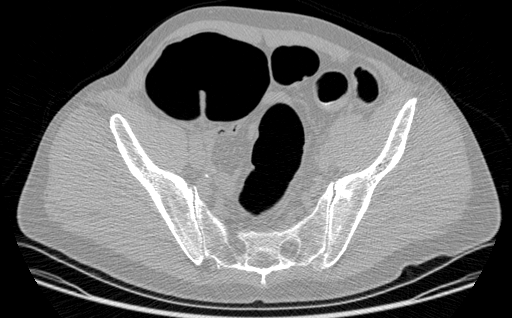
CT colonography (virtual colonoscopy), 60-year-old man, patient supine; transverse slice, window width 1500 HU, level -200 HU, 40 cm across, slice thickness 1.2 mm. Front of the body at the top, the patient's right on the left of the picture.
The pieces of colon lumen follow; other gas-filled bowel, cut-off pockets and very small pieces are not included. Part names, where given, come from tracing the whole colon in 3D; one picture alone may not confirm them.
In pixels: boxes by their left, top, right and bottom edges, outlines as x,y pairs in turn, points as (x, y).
Height: about 8 cm below the top of the iliac crests. The open lumen of the colon shows in 5 places.
Cecum near the ascending colon, on the patient's right, at (l=146, t=33, r=269, b=120): 5.2 cm wide, gas only. Upper rectum or lowest sigmoid colon, near the midline, at outline (276,104,287,105,298,117,303,131,302,152,298,167,280,197,254,213,239,199,246,179,255,169,252,154,261,120): 3.7 cm wide, filled with gas. Sigmoid colon, near the midline, at (l=271, t=46, r=318, b=84): 2.8 cm wide, gas-filled, no fluid. Sigmoid colon, on the patient's left, at (l=318, t=72, r=346, b=104): 2.0 cm wide, no fluid. Sigmoid colon, on the patient's left, at (l=355, t=68, r=377, b=101): 1.5 cm wide, gas only.